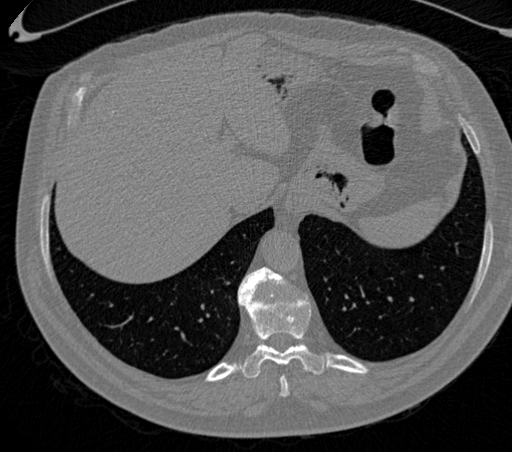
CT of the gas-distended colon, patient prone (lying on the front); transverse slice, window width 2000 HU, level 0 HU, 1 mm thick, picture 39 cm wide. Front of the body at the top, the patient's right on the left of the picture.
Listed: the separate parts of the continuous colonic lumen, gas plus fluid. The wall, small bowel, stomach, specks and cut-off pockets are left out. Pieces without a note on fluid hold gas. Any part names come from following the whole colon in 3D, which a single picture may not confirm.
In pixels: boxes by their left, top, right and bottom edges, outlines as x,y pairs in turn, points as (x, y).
Level: about 17 cm above the iliac crests. Colon lumen: 2 pieces.
Loop of colon, on the patient's left, at (l=362, t=125, r=393, b=164): 2.2 cm wide. Loop of colon, on the patient's left, at (l=372, t=90, r=393, b=116): 1.5 cm wide.